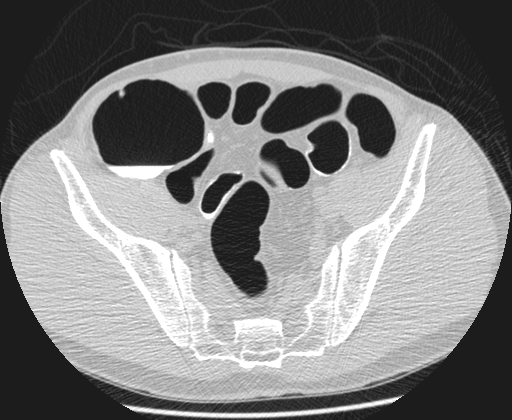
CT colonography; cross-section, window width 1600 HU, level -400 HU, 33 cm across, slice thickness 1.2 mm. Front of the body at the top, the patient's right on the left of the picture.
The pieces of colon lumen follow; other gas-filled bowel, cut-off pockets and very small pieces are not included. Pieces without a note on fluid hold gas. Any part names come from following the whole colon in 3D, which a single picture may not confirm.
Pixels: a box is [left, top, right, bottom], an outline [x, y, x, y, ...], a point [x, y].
The fluid lies against the back wall of the bowel, so the patient is supine (face up).
Level: about 9 cm below the top of the iliac crests. The open lumen of the colon shows in 5 places.
1. Cecum, on the patient's right: [93, 80, 203, 178]; 5.6 cm wide; fluid fills about 10%, tagged (1820 HU), up to 10 mm deep, fluid at [108, 164, 170, 178].
2. Sigmoid colon near the rectum, near the midline: outline [251, 181, 261, 186, 268, 197, 264, 219, 258, 226, 258, 250, 252, 259, 261, 264, 266, 283, 264, 289, 253, 295, 254, 292, 248, 293, 234, 283, 217, 259, 211, 239, 212, 226, 225, 205]; 3.0 cm wide; gas-filled; some tagged residue lies along the wall.
3. Sigmoid colon, near the midline: outline [278, 139, 288, 148, 298, 151, 307, 163, 309, 171, 307, 180, 298, 187, 288, 185, 276, 162, 264, 158, 261, 154, 263, 146, 266, 143]; 1.8 cm wide.
4. Sigmoid colon, on the patient's left: outline [323, 84, 331, 86, 340, 95, 339, 104, 334, 111, 284, 131, 272, 132, 263, 127, 263, 115, 281, 93, 296, 87, 314, 88]; 2.5 cm wide.
5. Sigmoid colon, on the patient's left: [346, 94, 394, 156]; 2.3 cm wide.
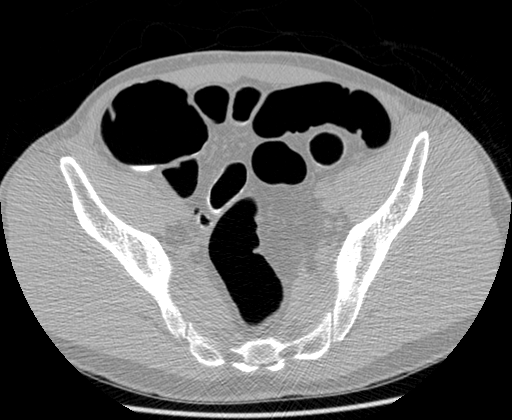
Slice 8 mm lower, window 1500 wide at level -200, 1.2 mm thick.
4 separate pieces of colon lumen.
1. Cecum, on the patient's right: [102, 80, 207, 170]; 5.1 cm wide; under 5% fluid, contrast-tagged, about 610 HU, up to 5 mm deep, fluid at [125, 163, 159, 170].
2. Sigmoid colon near the rectum, near the midline: outline [241, 200, 249, 200, 255, 207, 252, 217, 258, 244, 251, 252, 262, 256, 281, 287, 278, 306, 258, 322, 244, 319, 209, 252, 211, 235, 219, 220]; 3.1 cm wide.
3. Sigmoid colon, near the midline: [252, 142, 305, 183]; 2.7 cm wide.
4. Sigmoid colon, on the patient's left: outline [323, 82, 346, 88, 349, 94, 363, 91, 376, 99, 389, 120, 386, 141, 370, 147, 361, 128, 352, 132, 328, 121, 303, 131, 286, 130, 278, 136, 256, 133, 254, 119, 271, 93]; 2.8 cm wide.
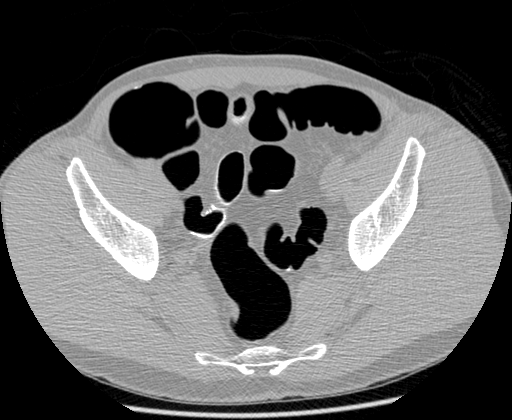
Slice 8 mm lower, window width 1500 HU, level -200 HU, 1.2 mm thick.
The open lumen of the colon shows in 5 places.
1. Cecum, on the patient's right: [109, 82, 198, 157]; 4.5 cm wide.
2. Rectosigmoid region, near the midline: outline [235, 224, 244, 233, 246, 245, 281, 278, 288, 290, 290, 307, 286, 319, 260, 338, 245, 338, 235, 331, 240, 305, 227, 292, 211, 260, 217, 236, 225, 227]; 3.3 cm wide.
3. Sigmoid colon, near the midline: [248, 145, 294, 195]; 2.6 cm wide.
4. Sigmoid colon, on the patient's left: [249, 85, 380, 140]; 2.7 cm wide.
5. Sigmoid colon, near the midline: outline [310, 208, 321, 210, 326, 219, 322, 240, 318, 243, 308, 236, 307, 242, 316, 250, 307, 255, 297, 268, 291, 264, 285, 268, 279, 267, 266, 256, 264, 247, 267, 232, 277, 224, 282, 231, 278, 240, 282, 243, 289, 237, 294, 243, 302, 223, 301, 211]; 1.5 cm wide.